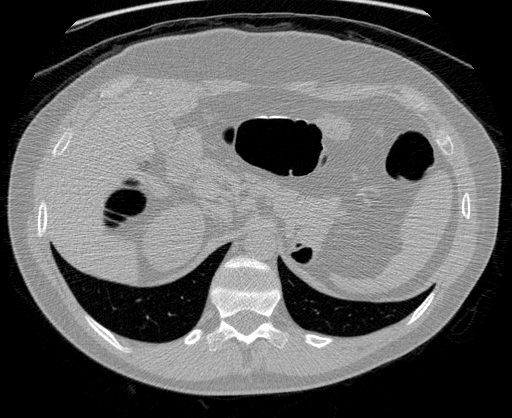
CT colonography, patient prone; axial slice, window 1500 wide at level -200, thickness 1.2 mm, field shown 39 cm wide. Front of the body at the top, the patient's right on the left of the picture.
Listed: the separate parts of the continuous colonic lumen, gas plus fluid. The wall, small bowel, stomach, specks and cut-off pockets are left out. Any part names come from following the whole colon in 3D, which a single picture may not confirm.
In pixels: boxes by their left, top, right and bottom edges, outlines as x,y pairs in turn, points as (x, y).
Level: about 17 cm above the iliac crests. 4 separate pieces of colon lumen.
1. Colon, on the patient's right: (l=106, t=190, r=145, b=215); 1.9 cm wide; no fluid.
2. Colon, near the midline: (l=225, t=129, r=233, b=141); 0.6 cm wide; gas only.
3. Colon, near the midline: (l=235, t=115, r=321, b=175); 4.1 cm wide; under 5% fluid, contrast-tagged, about 540 HU, up to 4 mm deep, fluid at (l=260, t=115, r=272, b=119).
4. Colon, on the patient's left: (l=386, t=132, r=433, b=179); 3.1 cm wide; gas only.